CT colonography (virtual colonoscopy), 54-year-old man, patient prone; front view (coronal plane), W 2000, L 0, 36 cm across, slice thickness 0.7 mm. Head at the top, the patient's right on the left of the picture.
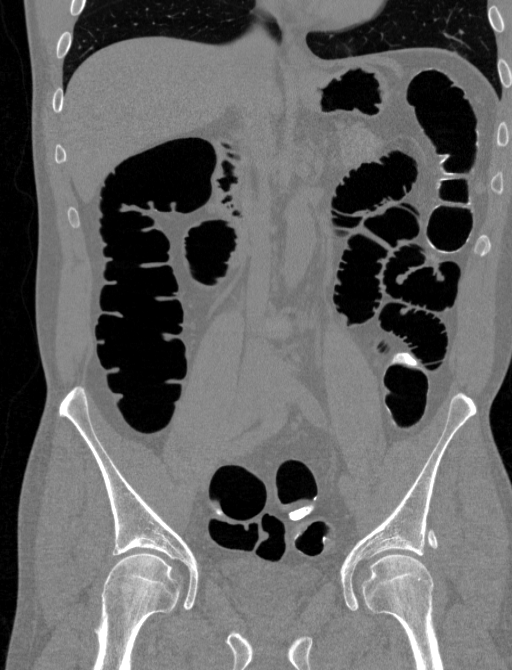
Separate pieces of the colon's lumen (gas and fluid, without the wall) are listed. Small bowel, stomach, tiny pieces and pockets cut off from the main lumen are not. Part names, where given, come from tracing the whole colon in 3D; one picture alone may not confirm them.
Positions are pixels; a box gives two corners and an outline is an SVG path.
The open lumen of the colon shows in 8 places.
| Part | Side | Place | Width | Content |
| --- | --- | --- | --- | --- |
| hepatic flexure running into the ascending colon | on the patient's right | outline M188 138L208 142L215 155L206 201L187 212L176 210L175 201L169 211L158 210L152 200L147 209L122 202L117 210L147 216L151 225L139 230H157L167 239L165 261L138 267L168 265L177 290L153 298L176 300L182 311L180 331L160 334L184 346L185 374L163 382L178 384L179 394L168 422L143 432L124 417L118 405L124 395L110 388L108 375L120 368L104 367L97 351L105 343L96 335L100 316H124L103 310L100 302L102 289L118 282L105 277L113 258L104 253L102 190L128 158Z | 4.3 cm | filled with gas |
| sigmoid colon | near the midline | x1=210 y1=466 x2=265 y2=519 | 3.2 cm | no fluid |
| sigmoid colon | near the midline | x1=277 y1=460 x2=316 y2=503 | 2.5 cm | no fluid |
| sigmoid colon | on the patient's left | x1=296 y1=522 x2=325 y2=555 | 1.5 cm | gas-filled; some tagged residue lies along the wall |
| sigmoid-descending junction | on the patient's left | x1=385 y1=352 x2=426 y2=425 | 2.5 cm | fluid fills about 15%, contrast-tagged, about 920 HU, fluid at x1=391 y1=352 x2=417 y2=365 |
| descending colon running into the left colic (splenic) flexure | on the patient's left | outline M427 71L443 74L452 82L450 88L460 89L473 114L475 149L469 168L463 171L445 168L452 155L437 152V146L418 119L416 107L407 98L414 77Z | 3.5 cm | gas, with bright residue at its wall |
| descending colon | on the patient's left | x1=428 y1=206 x2=471 y2=252 | 2.8 cm | a little fluid, tagged bright, near 330 HU, fluid at x1=438 y1=248 x2=458 y2=252 |
| descending colon | on the patient's left | x1=440 y1=180 x2=466 y2=202 | 1.5 cm | gas, with bright residue at its wall |